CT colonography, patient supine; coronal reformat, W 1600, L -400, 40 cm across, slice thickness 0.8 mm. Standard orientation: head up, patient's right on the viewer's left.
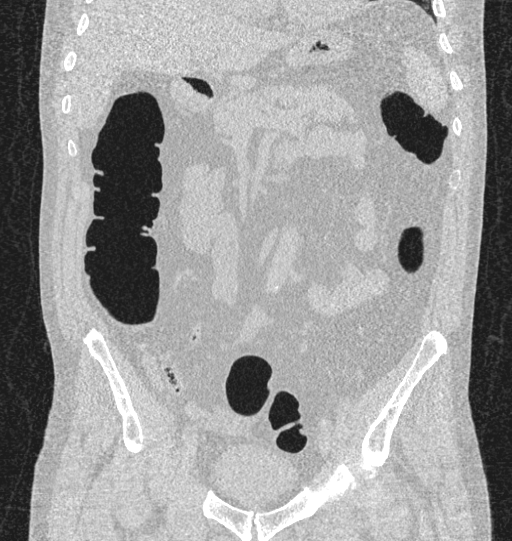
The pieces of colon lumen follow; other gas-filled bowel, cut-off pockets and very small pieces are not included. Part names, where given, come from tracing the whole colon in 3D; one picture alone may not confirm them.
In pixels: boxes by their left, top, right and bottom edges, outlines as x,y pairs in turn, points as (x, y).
Colon lumen: 6 pieces.
| Part | Side | Place | Width | Content |
| --- | --- | --- | --- | --- |
| stretch from the right colic (hepatic) flexure to the upper cecum or lowest ascending colon | on the patient's right | (l=85, t=92, r=163, b=323) | 4.8 cm | filled with gas |
| sigmoid colon near the rectum | near the midline | (l=226, t=357, r=270, b=414) | 3.1 cm | filled with gas |
| sigmoid colon | near the midline | (l=269, t=391, r=299, b=428) | 2.0 cm | gas-filled, no fluid |
| sigmoid colon | near the midline | (l=277, t=424, r=306, b=452) | 1.7 cm | gas-filled, no fluid |
| descending colon | on the patient's left | outline (396,92,410,97,422,110,423,118,429,115,442,127,446,127,440,153,429,163,403,148,395,138,397,135,391,135,387,130,382,116,382,100) | 2.9 cm | gas-filled, no fluid |
| descending colon | on the patient's left | (l=398, t=227, r=422, b=271) | 1.7 cm | gas-filled, no fluid |